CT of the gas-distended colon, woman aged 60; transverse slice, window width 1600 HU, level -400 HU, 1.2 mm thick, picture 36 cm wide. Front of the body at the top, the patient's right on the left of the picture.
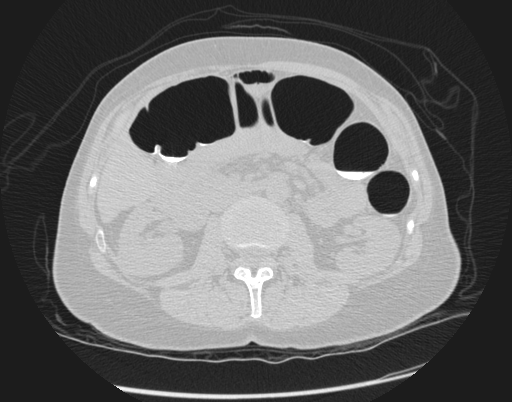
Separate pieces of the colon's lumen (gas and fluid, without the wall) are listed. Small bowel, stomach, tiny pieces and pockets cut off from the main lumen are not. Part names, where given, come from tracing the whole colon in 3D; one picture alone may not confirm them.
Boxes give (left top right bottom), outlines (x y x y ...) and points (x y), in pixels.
Position: supine, as the fluid layers on the back side.
Level: about 7 cm above the iliac crests. The open lumen of the colon shows in 6 places.
1. Hepatic flexure running into the ascending colon, on the patient's right: (130 76 234 156); 4.3 cm wide; gas-filled; some tagged residue lies along the wall.
2. Hepatic flexure, near the midline: (236 84 256 126); 1.2 cm wide; gas-filled, no fluid.
3. Transverse colon near the hepatic flexure, near the midline: (263 102 272 124); 0.5 cm wide; gas only.
4. Transverse colon, on the patient's left: (272 76 352 144); 4.2 cm wide; filled with gas.
5. Transverse colon, on the patient's left: (334 123 387 179); 3.4 cm wide; 10% of it is fluid, tagged bright, near 820 HU, up to 8 mm deep, fluid at (336 169 370 179).
6. Descending colon, on the patient's left: (368 171 408 212); 2.8 cm wide; filled with gas.